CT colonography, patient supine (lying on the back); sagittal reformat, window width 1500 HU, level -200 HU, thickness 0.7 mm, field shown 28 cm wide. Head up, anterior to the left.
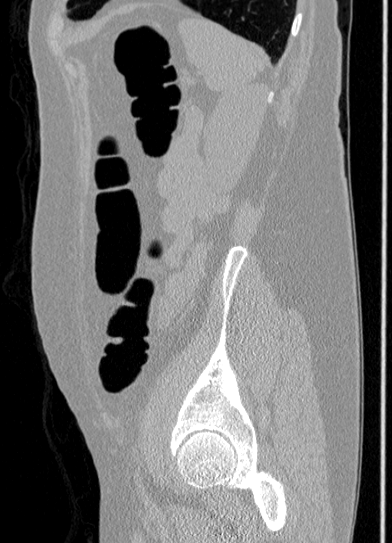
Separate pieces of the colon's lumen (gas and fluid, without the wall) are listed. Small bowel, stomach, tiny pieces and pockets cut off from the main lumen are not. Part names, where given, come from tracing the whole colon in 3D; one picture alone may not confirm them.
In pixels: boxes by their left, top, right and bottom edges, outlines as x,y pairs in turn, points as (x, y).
The plane lies 9 cm left of the midline. The open lumen of the colon shows in 5 places.
1. Transverse colon: (l=95, t=157, r=128, b=188); 2.0 cm wide; filled with gas.
2. Transverse colon: (l=96, t=189, r=139, b=293); 3.0 cm wide; no fluid.
3. Transverse colon: (l=99, t=140, r=115, b=154); 1.0 cm wide; gas-filled, no fluid.
4. Junction of the sigmoid and descending colon: outline (137,279,145,279,152,285,145,320,147,334,142,337,148,345,143,352,146,360,130,383,118,391,108,391,100,375,101,360,107,355,105,348,109,344,119,345,125,339,119,335,109,335,108,327,119,308,137,305,126,297); 2.5 cm wide; filled with gas.
5. Descending colon running into the splenic flexure: outline (143,26,167,43,169,57,162,67,172,66,175,79,161,86,164,89,174,84,179,91,177,104,168,106,169,110,177,110,177,115,167,148,155,156,145,152,138,137,136,124,142,118,132,114,132,102,138,97,128,92,125,75,118,70,114,57,119,35); 3.5 cm wide; gas-filled, no fluid.